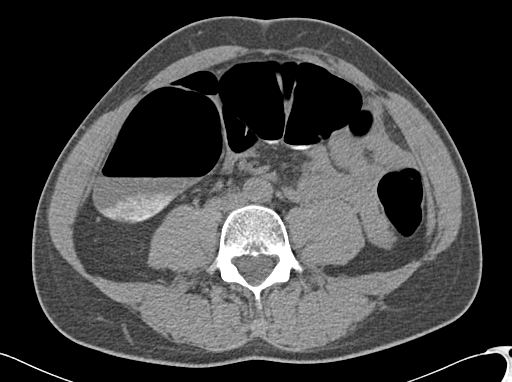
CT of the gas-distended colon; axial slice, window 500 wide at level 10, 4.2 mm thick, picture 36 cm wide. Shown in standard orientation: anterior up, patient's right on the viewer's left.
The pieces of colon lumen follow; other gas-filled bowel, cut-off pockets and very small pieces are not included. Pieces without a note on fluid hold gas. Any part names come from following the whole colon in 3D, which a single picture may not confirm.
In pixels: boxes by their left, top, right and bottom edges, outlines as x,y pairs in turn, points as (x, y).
The fluid lies against the back wall of the bowel, so the patient is supine (lying on the back).
Level: about 1 cm above the top of the iliac crests. The open lumen of the colon shows in 5 places.
1. Cecum-ascending junction, on the patient's right: outline (175,89,190,96,201,95,215,108,217,121,207,116,210,134,220,140,214,164,198,175,201,178,197,183,149,218,125,222,105,215,95,205,93,192,110,155,144,109); 6.1 cm wide; 35% of it is fluid, untagged (70 HU), up to 34 mm deep, fluid at (l=93, t=174, r=201, b=222).
2. Transverse colon, near the midline: (l=220, t=63, r=283, b=138); 3.7 cm wide.
3. Transverse colon, near the midline: (l=284, t=64, r=295, b=95); 0.8 cm wide.
4. Transverse colon, on the patient's left: (l=285, t=64, r=360, b=143); 3.9 cm wide.
5. Descending colon near the sigmoid colon, on the patient's left: (l=378, t=173, r=421, b=233); 2.5 cm wide.
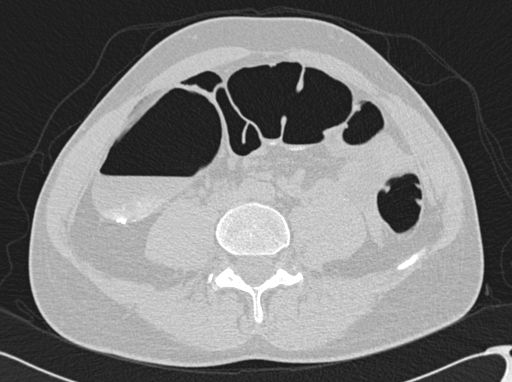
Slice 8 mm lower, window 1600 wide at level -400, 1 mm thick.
3 separate pieces of colon lumen.
1. Cecum-ascending junction, on the patient's right: outline (173,89,201,95,214,107,220,123,217,150,210,161,191,175,195,178,193,184,157,212,132,220,112,219,94,200,98,170,115,142); 5.7 cm wide; 35% of it is fluid, untagged (50 HU), up to 36 mm deep, fluid at (l=93, t=170, r=195, b=220).
2. Transverse colon, on the patient's left: (l=228, t=62, r=351, b=143); 3.9 cm wide.
3. Descending colon near the sigmoid colon, on the patient's left: (l=378, t=174, r=420, b=231); 2.5 cm wide.
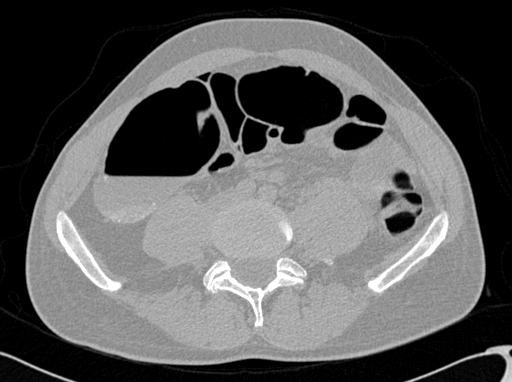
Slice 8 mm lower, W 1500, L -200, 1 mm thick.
The open lumen of the colon shows in 5 places.
1. Cecum-ascending junction, on the patient's right: outline (188,81,196,81,206,89,209,105,196,111,196,127,199,134,206,120,213,117,219,133,216,148,195,172,185,175,191,180,157,211,130,222,112,221,99,207,94,194,94,180,106,168,112,140,143,100); 6.1 cm wide; 30% of it is fluid, not tagged, about 40 HU, up to 38 mm deep, fluid at (l=94, t=170, r=192, b=223).
2. Transverse colon, on the patient's left: (l=238, t=66, r=342, b=143); 4.1 cm wide.
3. Junction of the sigmoid and descending colon, on the patient's left: (l=386, t=213, r=414, b=231); 1.1 cm wide.
4. Junction of the sigmoid and descending colon, on the patient's left: (l=395, t=173, r=407, b=187); 0.5 cm wide.
5. Descending colon, on the patient's left: (l=405, t=193, r=420, b=203); 0.7 cm wide.